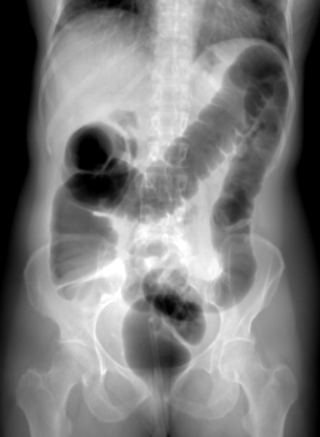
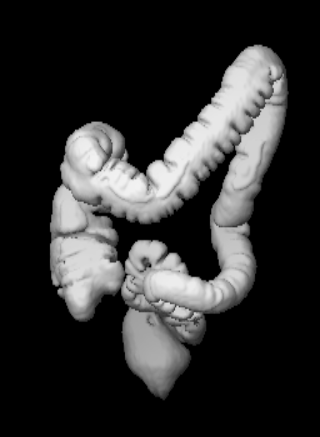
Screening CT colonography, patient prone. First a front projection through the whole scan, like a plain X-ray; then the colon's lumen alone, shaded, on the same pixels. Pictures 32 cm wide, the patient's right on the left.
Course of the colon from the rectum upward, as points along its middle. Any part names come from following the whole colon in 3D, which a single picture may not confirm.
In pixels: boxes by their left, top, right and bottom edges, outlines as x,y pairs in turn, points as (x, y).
Rectum: (163, 389) to (174, 358) to (146, 341) to (145, 322).
Rectosigmoid region: (145, 322) to (176, 317) to (195, 329).
Sigmoid colon: (195, 329) to (173, 306) to (144, 298) to (142, 283) to (143, 251) to (172, 266) to (176, 284) to (192, 313) to (177, 312) to (151, 285) to (178, 287) to (214, 297).
Sigmoid-descending junction: (214, 297) to (238, 280) to (234, 250) to (226, 234).
Descending colon: (226, 234) to (232, 208) to (246, 174) to (262, 137) to (268, 100) to (270, 81).
Left colic (splenic) flexure: (270, 81) to (253, 66) to (238, 98).
Transverse colon: (238, 98) to (214, 130) to (188, 161) to (165, 193) to (132, 199) to (99, 181) to (82, 153).
Hepatic flexure: (82, 153) to (97, 143) to (101, 169).
Ascending colon: (101, 169) to (86, 193) to (75, 226) to (79, 234).
Upper cecum or lowest ascending colon: (79, 234) to (79, 262).
Cecum: (79, 262) to (102, 280).
Length along the centre, lowest rectum to cecum: 148 cm. Gas 1,630 mL, fluid 80 mL. Most fluid lies in the cecum (40 mL). Widest in the ascending colon, 4.6 cm. The splenic flexure is 17 cm and the hepatic flexure 9 cm above the top of the iliac crests.